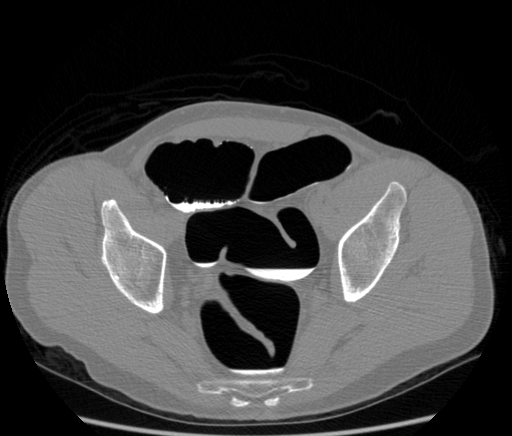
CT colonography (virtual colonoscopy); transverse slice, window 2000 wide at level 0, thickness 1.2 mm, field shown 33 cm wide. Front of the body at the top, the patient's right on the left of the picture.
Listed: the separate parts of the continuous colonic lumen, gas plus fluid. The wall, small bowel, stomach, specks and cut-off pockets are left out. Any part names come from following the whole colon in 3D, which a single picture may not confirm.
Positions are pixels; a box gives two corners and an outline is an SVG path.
Position: supine, as the fluid layers on the back side.
Level: about 11 cm below the top of the iliac crests. 4 separate pieces of colon lumen.
Cecum, on the patient's right, at x1=145 y1=139 x2=253 y2=211: 4.3 cm wide, fluid fills about 10%, tagged bright, near 1240 HU, up to 8 mm deep, fluid at x1=170 y1=199 x2=233 y2=211. Sigmoid colon, across the midline, at x1=186 y1=207 x2=318 y2=280: 3.3 cm wide, 10% of it is fluid, tagged bright, near 1080 HU, up to 9 mm deep, fluid at x1=194 y1=261 x2=215 y2=267 and x1=248 y1=267 x2=313 y2=280. Stretch from the rectum to the sigmoid colon, near the midline, at x1=201 y1=273 x2=298 y2=374: 3.2 cm wide, fluid fills about 5%, tagged bright, near 780 HU, up to 6 mm deep, fluid at x1=229 y1=366 x2=284 y2=374. Sigmoid colon, near the midline, at outline M320 136H330L348 149L350 160L341 172L270 200L250 198L259 163L267 153Z: 2.9 cm wide, gas-filled; some tagged residue lies along the wall.
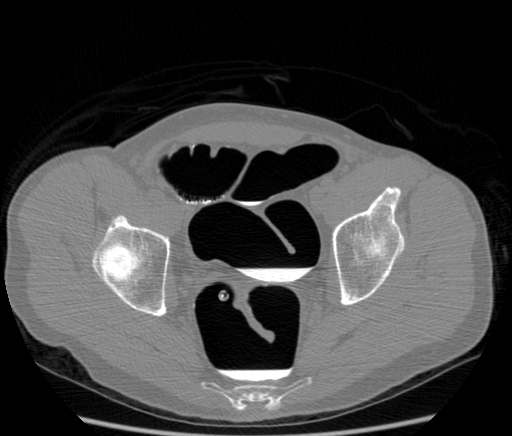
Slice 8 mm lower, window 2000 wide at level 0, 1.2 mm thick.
The open lumen of the colon shows in 4 places.
Cecum, on the patient's right, at outline M198 145L209 147L208 155L211 159L216 157L221 148L233 149L245 156L241 169L227 189L214 198L198 196L199 201L209 200L208 203H190L185 196L187 194L183 191L179 194L180 189L167 179L161 166L164 159L169 160L185 147L191 157Z: 2.6 cm wide, gas, with bright residue at its wall. Sigmoid colon, across the midline, at x1=189 y1=201 x2=319 y2=281: 3.7 cm wide, fluid fills about 10%, contrast-tagged, about 1030 HU, up to 10 mm deep, fluid at x1=234 y1=266 x2=311 y2=281. Rectum near the sigmoid colon, near the midline, at x1=195 y1=284 x2=298 y2=381: 3.5 cm wide, 10% of it is fluid, tagged (1210 HU), up to 10 mm deep, fluid at x1=216 y1=367 x2=291 y2=381. Sigmoid colon, near the midline, at outline M308 144L332 148L337 154L332 168L263 199L243 200L232 196L258 154L270 151L284 155L292 148Z: 2.7 cm wide, gas, with bright residue at its wall.
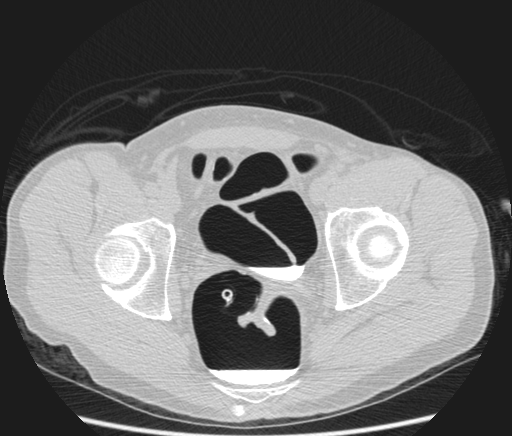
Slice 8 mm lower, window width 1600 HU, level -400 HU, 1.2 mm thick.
Colon lumen: 6 pieces.
Cecum, on the patient's right, at x1=193 y1=155 x2=205 y2=177: 0.8 cm wide, no fluid. Rectum near the sigmoid colon, near the midline, at x1=193 y1=271 x2=299 y2=385: 3.6 cm wide, about 15% fluid, contrast-tagged, about 1270 HU, up to 12 mm deep, fluid at x1=210 y1=367 x2=296 y2=385. Sigmoid colon, across the midline, at outline M282 192H294L300 198L315 229L314 251L297 278L266 276L207 247L200 222L208 209L221 205L263 231L286 254L290 265L295 266L297 257L291 249L257 219L254 210L245 211L239 206Z: 2.9 cm wide, 10% of it is fluid, tagged bright, near 1060 HU, up to 11 mm deep, fluid at x1=250 y1=264 x2=303 y2=280. Cecum, on the patient's right, at x1=214 y1=158 x2=230 y2=179: 1.0 cm wide, gas only. Sigmoid colon, near the midline, at outline M258 153H270L278 158L286 171L284 179L273 186H263L259 190L241 197L222 198L220 196L222 187L236 173L239 165L248 157Z: 2.2 cm wide, filled with gas. Sigmoid colon, near the midline, at x1=293 y1=155 x2=313 y2=171: 1.0 cm wide, gas-filled, no fluid.